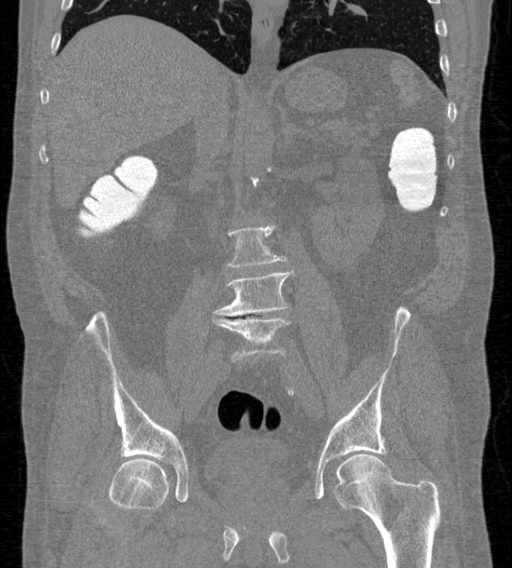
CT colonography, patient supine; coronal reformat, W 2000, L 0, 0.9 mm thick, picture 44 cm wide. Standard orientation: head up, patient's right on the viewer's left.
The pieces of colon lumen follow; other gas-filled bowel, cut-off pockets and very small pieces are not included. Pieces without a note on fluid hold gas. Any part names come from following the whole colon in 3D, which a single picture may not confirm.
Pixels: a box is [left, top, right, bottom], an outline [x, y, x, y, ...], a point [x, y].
4 separate pieces of colon lumen.
1. Colon, on the patient's right: outline [128, 156, 145, 156, 156, 168, 157, 180, 143, 207, 134, 217, 118, 222, 109, 231, 83, 236, 79, 233, 80, 228, 87, 226, 80, 222, 78, 213, 84, 208, 84, 197, 89, 195, 100, 176, 113, 176, 114, 170]; 4.1 cm wide; fluid-filled, almost no gas, tagged (930 HU).
2. Colon, near the midline: [218, 391, 262, 429]; 2.1 cm wide.
3. Colon, near the midline: [266, 409, 279, 427]; 1.2 cm wide.
4. Colon, on the patient's left: [389, 128, 436, 210]; 3.7 cm wide; filled with fluid, contrast-tagged, about 900 HU.